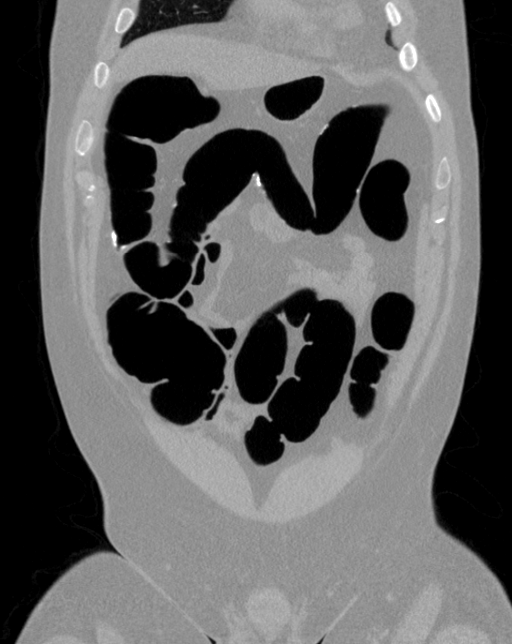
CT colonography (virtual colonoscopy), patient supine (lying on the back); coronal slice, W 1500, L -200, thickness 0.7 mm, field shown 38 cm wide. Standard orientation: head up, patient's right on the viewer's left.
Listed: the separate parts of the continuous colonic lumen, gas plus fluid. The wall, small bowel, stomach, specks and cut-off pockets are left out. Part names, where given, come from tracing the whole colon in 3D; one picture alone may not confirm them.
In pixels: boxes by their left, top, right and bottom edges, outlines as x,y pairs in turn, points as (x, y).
The open lumen of the colon shows in 7 places.
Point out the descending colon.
On the patient's left, (l=360, t=161, r=408, b=239), 3.2 cm wide, gas only; on the patient's left, (l=372, t=293, r=412, b=348), 2.9 cm wide, no fluid.
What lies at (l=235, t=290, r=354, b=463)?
Sigmoid colon, 3.8 cm wide, gas-filled, no fluid.
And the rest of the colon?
Transverse colon, on the patient's right, outline (147,76,186,77,203,98,217,103,218,110,212,119,186,127,161,143,149,137,123,135,152,148,155,169,150,175,152,184,141,190,152,195,151,205,144,211,150,219,147,233,120,243,113,224,112,189,106,165,108,122,123,89), 4.7 cm wide, gas-filled; some tagged residue lies along the wall.
Cecum near the ascending colon, on the patient's right, outline (129,293,148,298,137,308,151,303,148,314,154,313,160,302,175,305,224,356,223,377,219,387,209,391,213,394,210,404,189,422,171,420,158,412,152,402,153,390,168,383,167,377,143,382,127,372,113,353,108,311), 5.0 cm wide, gas only.
Transverse colon, across the midline, outline (361,107,382,108,382,121,351,205,329,232,315,233,309,227,303,229,288,223,255,170,229,203,205,223,197,233,199,239,191,240,196,252,189,263,190,275,175,295,158,298,132,278,125,256,139,244,148,242,156,246,159,267,179,257,167,244,173,241,172,219,178,193,186,184,184,171,192,156,216,135,244,130,273,138,315,219,313,164,317,140,335,117,350,108), 4.4 cm wide, gas, with bright residue at its wall.
Sigmoid-descending junction, on the patient's left, outline (367,347,372,347,385,355,386,361,378,371,379,374,375,382,371,382,368,385,373,391,370,407,364,414,359,414,356,412,350,397,350,386,357,383,357,380,351,376,351,370,355,358,362,349), 2.0 cm wide, no fluid.